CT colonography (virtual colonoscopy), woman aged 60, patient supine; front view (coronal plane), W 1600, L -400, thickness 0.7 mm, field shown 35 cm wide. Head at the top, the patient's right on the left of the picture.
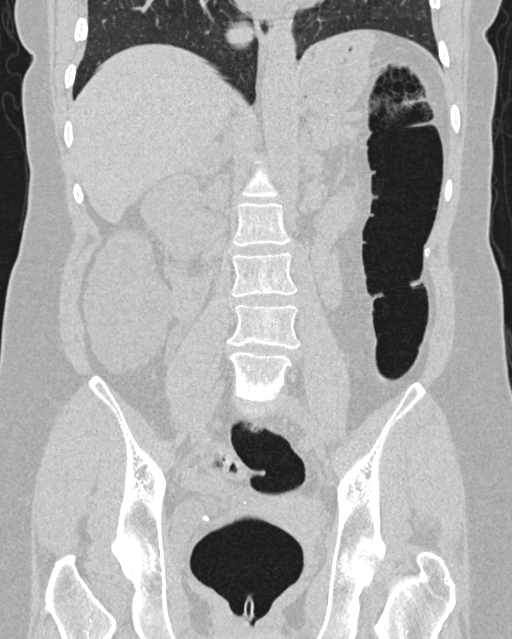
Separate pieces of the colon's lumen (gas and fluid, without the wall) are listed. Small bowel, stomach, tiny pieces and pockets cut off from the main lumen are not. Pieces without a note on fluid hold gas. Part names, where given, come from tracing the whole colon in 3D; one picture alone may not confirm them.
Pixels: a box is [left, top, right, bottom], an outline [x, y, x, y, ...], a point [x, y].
Colon lumen: 4 pieces.
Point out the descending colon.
On the patient's left, [363, 69, 442, 377], 5.0 cm wide, almost all gas.
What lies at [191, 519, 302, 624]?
Rectum, 5.0 cm wide.
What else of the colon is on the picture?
Ascending colon, on the patient's right, [86, 230, 171, 371], 5.6 cm wide, fluid-filled, almost no gas, untagged (30 HU).
Sigmoid colon near the rectum, near the midline, outline [238, 424, 244, 431, 246, 429, 258, 434, 265, 429, 285, 440, 303, 464, 302, 482, 282, 491, 254, 488, 251, 478, 263, 477, 266, 470, 249, 467, 237, 453, 232, 442, 232, 428], 2.6 cm wide.